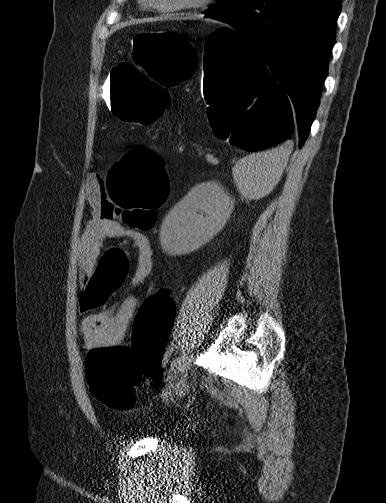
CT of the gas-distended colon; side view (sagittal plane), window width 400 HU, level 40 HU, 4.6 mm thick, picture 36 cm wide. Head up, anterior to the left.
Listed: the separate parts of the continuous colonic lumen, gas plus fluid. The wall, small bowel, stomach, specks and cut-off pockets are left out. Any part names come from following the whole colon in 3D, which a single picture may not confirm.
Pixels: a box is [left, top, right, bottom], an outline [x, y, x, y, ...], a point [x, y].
The fluid lies against the anterior wall of the bowel, so the patient is prone (lying on the front).
The plane lies 6 cm left of the midline. 7 separate pieces of colon lumen.
Loop of colon at outline [113, 250, 121, 253, 127, 262, 126, 272, 121, 283, 108, 294, 102, 303, 81, 309, 82, 295, 87, 290, 100, 265, 100, 261]: 2.5 cm wide, no fluid. Loop of colon at [86, 348, 139, 407]: 4.1 cm wide, gas-filled, no fluid. Loop of colon at [103, 64, 169, 123]: 4.4 cm wide, fluid fills about 10%, contrast-tagged, about 1150 HU, up to 9 mm deep, fluid at [103, 77, 112, 106]. Loop of colon at [108, 151, 168, 207]: 4.5 cm wide, filled with gas. Loop of colon at [133, 296, 173, 376]: 3.3 cm wide, filled with gas. Loop of colon at [134, 34, 196, 85]: 4.5 cm wide, filled with gas. Loop of colon at [204, 28, 292, 149]: 4.8 cm wide, gas-filled; some tagged residue lies along the wall.